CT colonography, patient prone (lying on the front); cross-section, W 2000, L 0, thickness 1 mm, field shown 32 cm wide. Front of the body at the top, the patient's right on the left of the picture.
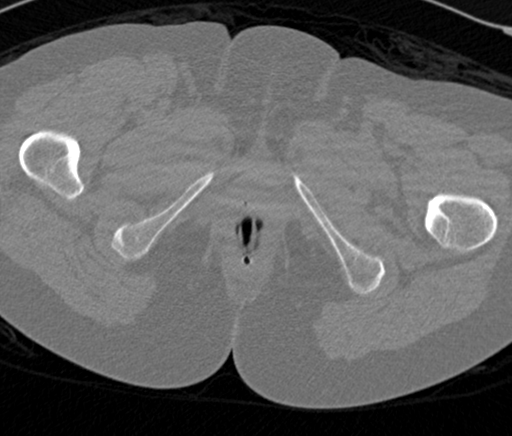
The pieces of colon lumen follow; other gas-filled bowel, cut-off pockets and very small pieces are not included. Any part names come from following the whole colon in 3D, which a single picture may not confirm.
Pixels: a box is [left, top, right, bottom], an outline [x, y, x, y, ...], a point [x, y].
The slice lies about 19 cm below the iliac crests. The open lumen of the colon shows in one place.
1. Rectum, near the midline: [242, 220, 250, 243]; 0.5 cm wide; gas only.